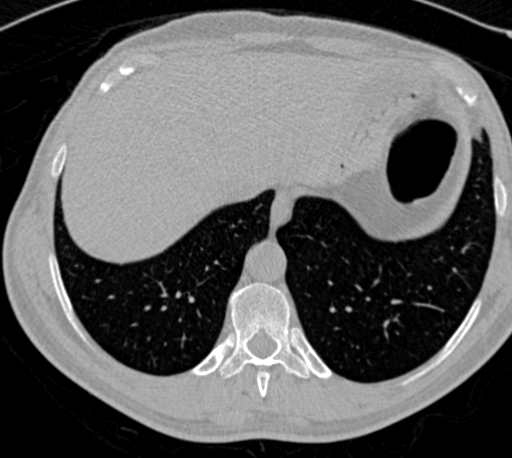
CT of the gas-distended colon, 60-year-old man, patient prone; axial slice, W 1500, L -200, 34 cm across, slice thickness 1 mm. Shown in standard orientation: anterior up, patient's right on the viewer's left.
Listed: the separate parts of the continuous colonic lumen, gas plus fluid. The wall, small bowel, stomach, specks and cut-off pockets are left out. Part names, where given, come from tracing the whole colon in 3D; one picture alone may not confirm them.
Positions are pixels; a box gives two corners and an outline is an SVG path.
Height: about 19 cm above the iliac crests. The open lumen of the colon shows in one place.
Left colic (splenic) flexure, on the patient's left, at x1=387 y1=120 x2=455 y2=201: 3.8 cm wide, filled with gas.